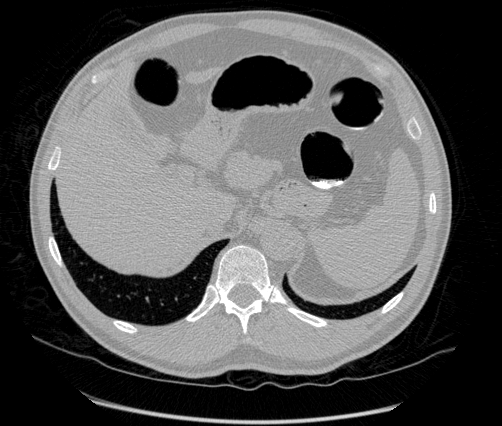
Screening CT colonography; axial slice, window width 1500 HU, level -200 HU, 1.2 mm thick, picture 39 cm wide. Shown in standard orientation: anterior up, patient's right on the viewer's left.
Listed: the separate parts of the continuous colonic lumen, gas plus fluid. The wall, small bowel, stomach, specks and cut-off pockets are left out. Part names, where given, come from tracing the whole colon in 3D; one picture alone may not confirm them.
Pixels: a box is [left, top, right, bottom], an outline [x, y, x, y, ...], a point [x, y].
Patient supine (face up): fluid settles along the posterior wall.
The slice lies about 15 cm above the top of the iliac crests. The open lumen of the colon shows in 3 places.
Hepatic flexure, on the patient's right, at [135, 59, 177, 105]: 2.9 cm wide, no fluid. Descending colon near the left colic (splenic) flexure, on the patient's left, at [301, 132, 352, 188]: 3.2 cm wide, fluid fills about 10%, tagged (650 HU), up to 9 mm deep, fluid at [311, 178, 344, 188]. Left colic (splenic) flexure, on the patient's left, at [332, 78, 381, 126]: 2.9 cm wide, gas-filled; some tagged residue lies along the wall.
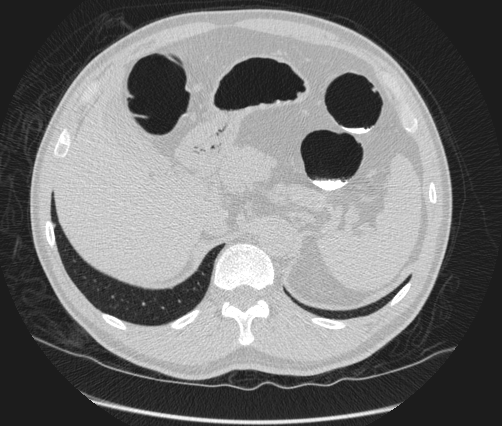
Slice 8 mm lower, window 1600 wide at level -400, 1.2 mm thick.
The open lumen of the colon shows in 3 places.
Hepatic flexure, on the patient's right, at [128, 54, 188, 133]: 4.0 cm wide, gas only. Descending colon near the left colic (splenic) flexure, on the patient's left, at [301, 130, 362, 189]: 3.9 cm wide, 10% of it is fluid, tagged bright, near 1260 HU, up to 10 mm deep, fluid at [312, 177, 346, 189]. Transverse colon near the left colic (splenic) flexure, on the patient's left, at [325, 73, 381, 127]: 3.7 cm wide, gas, with bright residue at its wall.
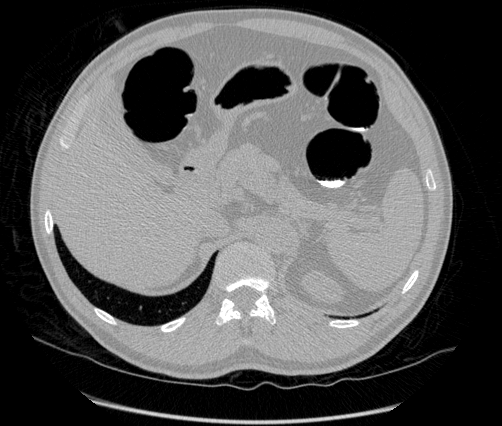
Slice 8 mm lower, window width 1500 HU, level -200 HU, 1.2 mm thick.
Colon lumen: 4 pieces.
Hepatic flexure, on the patient's right, at [122, 47, 195, 141]: 4.6 cm wide, filled with gas. Transverse colon, on the patient's left, at [304, 64, 338, 95]: 2.0 cm wide, gas only. Descending colon near the left colic (splenic) flexure, on the patient's left, at [306, 129, 370, 187]: 3.8 cm wide, about 5% fluid, contrast-tagged, about 1460 HU, up to 8 mm deep, fluid at [319, 178, 344, 187]. Transverse colon near the left colic (splenic) flexure, on the patient's left, at [328, 66, 378, 126]: 3.6 cm wide, no fluid.